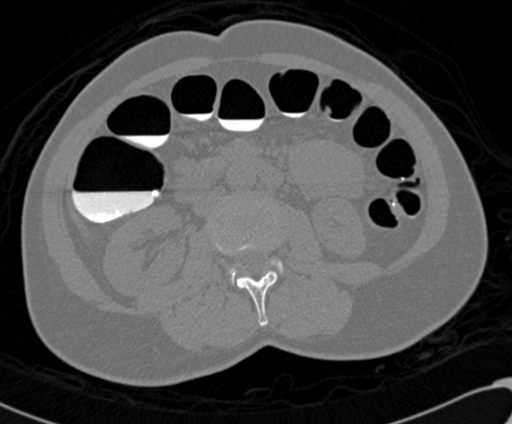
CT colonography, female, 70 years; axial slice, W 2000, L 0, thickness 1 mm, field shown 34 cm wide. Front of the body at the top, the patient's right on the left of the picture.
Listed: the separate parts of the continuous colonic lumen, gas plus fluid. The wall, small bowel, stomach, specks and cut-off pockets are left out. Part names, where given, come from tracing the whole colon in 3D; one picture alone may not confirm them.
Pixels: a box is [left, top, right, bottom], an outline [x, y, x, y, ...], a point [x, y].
The fluid lies against the posterior wall of the bowel, so the patient is supine (face up).
Level: about 4 cm above the iliac crests. Colon lumen: 12 pieces.
1. Ascending colon, on the patient's right: [73, 137, 162, 223]; 4.9 cm wide; about 35% fluid, tagged bright, near 760 HU, up to 24 mm deep, fluid at [73, 188, 160, 223].
2. Transverse colon near the hepatic flexure, on the patient's right: [107, 96, 169, 147]; 3.2 cm wide; about 20% fluid, tagged bright, near 1030 HU, up to 10 mm deep, fluid at [124, 133, 168, 147].
3. Transverse colon, on the patient's right: [172, 76, 215, 112]; 2.5 cm wide; no fluid.
4. Colonic loop, on the patient's right: [185, 113, 212, 120]; 0.5 cm wide; fluid fills about 90%, tagged bright, near 1090 HU, up to 5 mm deep, fluid at [191, 113, 212, 120].
5. Transverse colon, near the midline: [219, 80, 263, 118]; 2.3 cm wide; filled with gas.
6. Transverse colon, near the midline: [219, 119, 262, 130]; 0.8 cm wide; filled with fluid, tagged bright, near 1040 HU.
7. Transverse colon, on the patient's left: [270, 70, 317, 111]; 2.6 cm wide; gas-filled; some tagged residue lies along the wall.
8. Transverse colon, on the patient's left: outline [334, 80, 344, 82, 353, 90, 358, 92, 360, 96, 358, 103, 352, 107, 345, 117, 332, 117, 332, 109, 330, 106, 325, 104, 322, 108, 321, 105, 322, 93]; 1.9 cm wide; gas only.
9. Transverse colon, on the patient's left: [353, 107, 389, 146]; 2.2 cm wide; gas only.
10. Junction of the sigmoid and descending colon, on the patient's left: [369, 199, 396, 226]; 1.3 cm wide; no fluid.
11. Descending colon, on the patient's left: [377, 139, 414, 177]; 2.2 cm wide; gas-filled, no fluid.
12. Junction of the sigmoid and descending colon, on the patient's left: [397, 191, 419, 214]; 1.1 cm wide; gas-filled, no fluid.